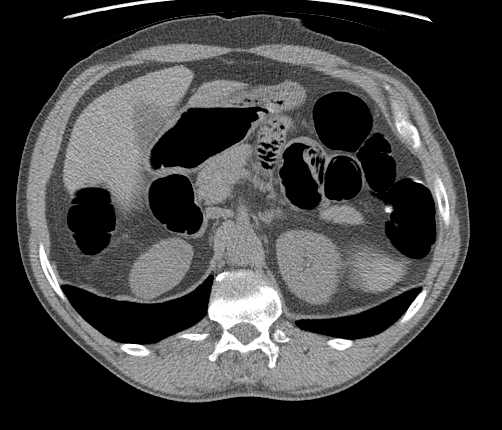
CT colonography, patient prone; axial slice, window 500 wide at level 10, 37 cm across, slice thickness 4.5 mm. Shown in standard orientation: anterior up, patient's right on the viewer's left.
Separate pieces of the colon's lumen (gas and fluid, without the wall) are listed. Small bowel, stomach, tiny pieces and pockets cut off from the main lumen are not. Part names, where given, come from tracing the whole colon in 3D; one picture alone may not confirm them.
Pixels: a box is [left, top, right, bottom], an outline [x, y, x, y, ...], a point [x, y].
Height: about 13 cm above the iliac crests. 4 separate pieces of colon lumen.
| Part | Side | Place | Width | Content |
| --- | --- | --- | --- | --- |
| hepatic flexure | on the patient's right | [68, 205, 113, 252] | 2.1 cm | no fluid |
| hepatic flexure | on the patient's right | [75, 190, 107, 202] | 0.8 cm | gas only |
| transverse colon near the splenic flexure | on the patient's left | [314, 93, 370, 150] | 3.4 cm | gas only |
| descending colon near the splenic flexure | on the patient's left | [389, 182, 434, 256] | 2.6 cm | gas-filled, no fluid |